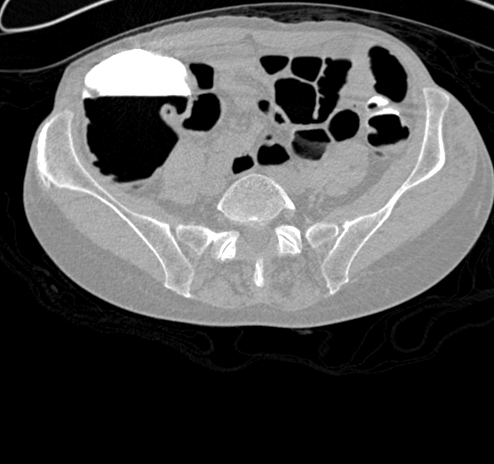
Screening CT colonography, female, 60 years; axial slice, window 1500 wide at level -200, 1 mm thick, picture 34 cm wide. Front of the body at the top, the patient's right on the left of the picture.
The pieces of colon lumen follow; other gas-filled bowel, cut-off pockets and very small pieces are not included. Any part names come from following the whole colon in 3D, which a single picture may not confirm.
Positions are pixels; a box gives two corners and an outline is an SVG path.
Patient prone: fluid settles along the anterior wall.
Height: about 4 cm below the top of the iliac crests. Colon lumen: 2 pieces.
1. Cecum near the ascending colon, on the patient's right: x1=84 y1=50 x2=188 y2=181; 5.1 cm wide; about 40% fluid, contrast-tagged, about 1080 HU, up to 34 mm deep, fluid at x1=84 y1=50 x2=188 y2=99.
2. Sigmoid-descending junction, on the patient's left: outline M384 106L397 111L400 126L402 128L406 127L408 134L406 137L400 138L394 142L374 145L369 141L368 136L370 134H377L378 131L369 123V120Z; 1.7 cm wide; fluid fills about 15%, contrast-tagged, about 740 HU, up to 8 mm deep, fluid at x1=374 y1=106 x2=397 y2=116.
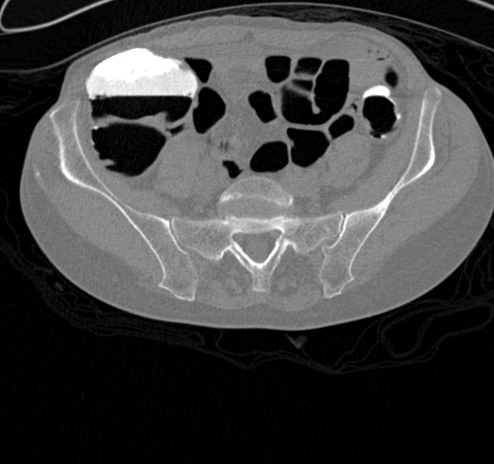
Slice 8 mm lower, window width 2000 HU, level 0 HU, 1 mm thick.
Colon lumen: 3 pieces.
1. Cecum, on the patient's right: x1=89 y1=49 x2=193 y2=120; 4.5 cm wide; 70% of it is fluid, contrast-tagged, about 1340 HU, up to 36 mm deep, fluid at x1=89 y1=49 x2=193 y2=100.
2. Ascending colon near the cecum, on the patient's right: x1=92 y1=124 x2=164 y2=174; 3.1 cm wide; no fluid.
3. Sigmoid-descending junction, on the patient's left: x1=363 y1=85 x2=395 y2=136; 2.0 cm wide; fluid fills about 25%, tagged bright, near 1070 HU, up to 12 mm deep, fluid at x1=364 y1=85 x2=390 y2=101.
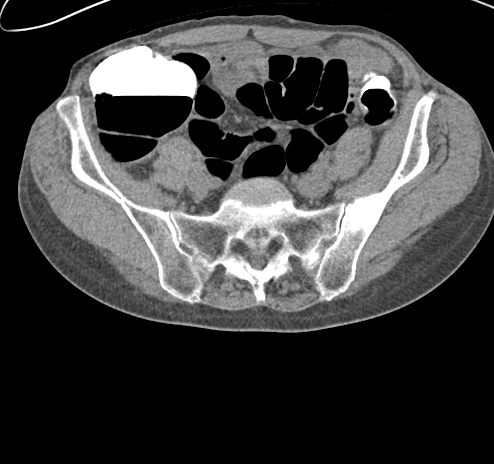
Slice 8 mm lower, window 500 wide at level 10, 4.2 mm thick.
3 separate pieces of colon lumen.
1. Cecum near the ascending colon, on the patient's right: x1=93 y1=47 x2=192 y2=135; 5.2 cm wide; about 55% fluid, tagged (1170 HU), up to 36 mm deep, fluid at x1=93 y1=47 x2=192 y2=98.
2. Upper cecum or lowest ascending colon, on the patient's right: outline M102 135L118 138L147 140L152 141L154 144L149 150L135 158L123 159L108 148L103 141Z; 1.5 cm wide; gas only.
3. Sigmoid-descending junction, on the patient's left: outline M378 76L387 80L388 88L386 94L392 104L378 121L372 122L368 119L372 116V112L368 105L362 100L365 93L363 88L373 78Z; 1.7 cm wide; 30% of it is fluid, tagged bright, near 1070 HU, up to 12 mm deep, fluid at x1=363 y1=76 x2=388 y2=93.